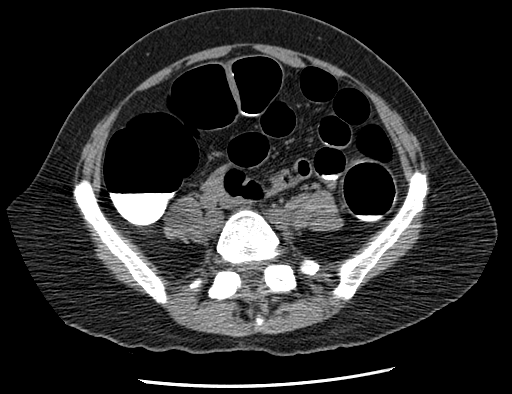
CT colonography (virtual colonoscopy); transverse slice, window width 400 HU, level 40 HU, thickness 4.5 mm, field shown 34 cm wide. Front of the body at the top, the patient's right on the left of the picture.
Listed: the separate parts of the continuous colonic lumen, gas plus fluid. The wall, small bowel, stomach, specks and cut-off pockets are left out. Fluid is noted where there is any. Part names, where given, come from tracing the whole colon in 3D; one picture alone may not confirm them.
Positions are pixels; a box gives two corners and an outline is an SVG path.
Patient supine (face up): fluid settles along the posterior wall.
Level: about 1 cm below the iliac crests. 4 separate pieces of colon lumen.
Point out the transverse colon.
On the patient's right, x1=172 y1=65 x2=234 y2=127, 3.6 cm wide; near the midline, x1=233 y1=58 x2=280 y2=112, 2.8 cm wide, gas, with bright residue at its wall.
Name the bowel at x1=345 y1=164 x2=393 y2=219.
Sigmoid-descending junction, 3.2 cm wide, about 5% fluid, tagged bright, near 710 HU, up to 5 mm deep, fluid at x1=358 y1=213 x2=381 y2=219.
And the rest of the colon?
Ascending colon near the cecum, on the patient's right, x1=104 y1=115 x2=197 y2=223, 5.0 cm wide, fluid fills about 20%, tagged bright, near 1060 HU, up to 22 mm deep, fluid at x1=110 y1=191 x2=173 y2=223.